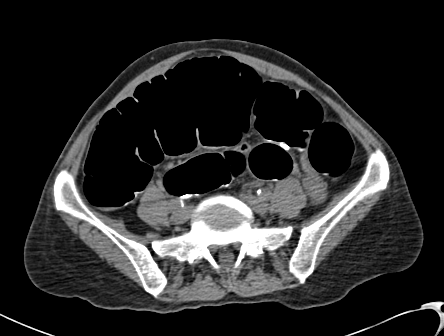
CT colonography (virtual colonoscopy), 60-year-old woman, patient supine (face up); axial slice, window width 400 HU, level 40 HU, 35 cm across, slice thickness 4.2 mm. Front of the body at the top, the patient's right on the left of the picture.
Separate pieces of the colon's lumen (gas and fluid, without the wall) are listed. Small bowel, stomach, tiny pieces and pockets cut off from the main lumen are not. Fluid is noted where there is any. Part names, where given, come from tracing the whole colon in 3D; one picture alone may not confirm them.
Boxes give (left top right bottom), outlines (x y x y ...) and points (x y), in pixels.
Height: about 2 cm below the iliac crests. 6 separate pieces of colon lumen.
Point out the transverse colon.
On the patient's left, (255 83 321 144), 3.4 cm wide.
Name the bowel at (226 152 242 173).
Sigmoid colon, 1.0 cm wide.
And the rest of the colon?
Stretch from the ascending colon to the cecum, on the patient's right, outline (221 57 238 63 238 78 243 77 244 65 259 79 248 109 247 127 241 126 238 140 233 144 205 144 196 126 194 146 171 154 165 151 153 127 152 136 162 158 152 163 141 156 137 144 133 147 137 160 151 168 146 183 141 189 134 189 132 197 121 204 93 203 87 196 85 182 98 178 85 166 97 127 106 113 114 109 121 117 121 102 131 98 139 104 135 92 140 85 151 85 160 76 167 81 167 72 181 63), 5.4 cm wide.
Sigmoid colon, near the midline, (164 154 229 197), 2.7 cm wide, a little fluid, tagged (440 HU), up to 4 mm deep, fluid at (180 193 194 197).
Sigmoid colon, on the patient's left, (250 144 291 178), 2.6 cm wide, gas, with bright residue at its wall.
Junction of the sigmoid and descending colon, on the patient's left, (309 124 352 172), 3.2 cm wide.